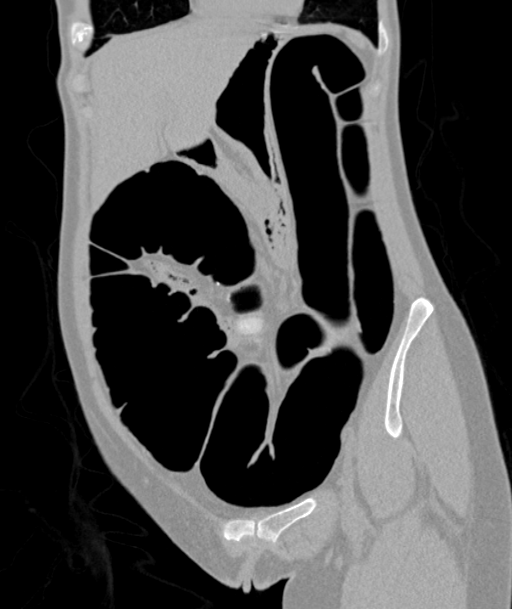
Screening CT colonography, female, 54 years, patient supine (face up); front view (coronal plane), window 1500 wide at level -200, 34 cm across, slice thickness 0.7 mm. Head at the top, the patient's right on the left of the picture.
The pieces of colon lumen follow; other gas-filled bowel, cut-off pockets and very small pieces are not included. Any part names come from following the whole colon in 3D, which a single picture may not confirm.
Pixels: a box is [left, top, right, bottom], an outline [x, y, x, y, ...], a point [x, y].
The open lumen of the colon shows in 10 places.
1. Transverse colon running into the hepatic flexure, on the patient's right: outline [170, 160, 211, 179, 238, 210, 253, 249, 252, 271, 244, 279, 226, 285, 214, 280, 212, 274, 202, 273, 198, 266, 204, 255, 190, 264, 183, 263, 171, 253, 164, 253, 160, 245, 155, 252, 140, 246, 138, 257, 126, 258, 91, 240, 94, 215, 115, 188, 140, 171, 149, 173, 152, 165]; 5.4 cm wide; filled with gas.
2. Hepatic flexure running into the ascending colon, on the patient's right: outline [90, 246, 102, 250, 103, 252, 123, 261, 126, 265, 126, 268, 105, 271, 104, 273, 91, 274]; 1.4 cm wide; gas-filled, no fluid.
3. Cecum near the ascending colon, on the patient's right: [91, 275, 236, 471]; 6.3 cm wide; gas only.
4. Transverse colon, near the midline: outline [339, 349, 351, 351, 360, 361, 361, 379, 353, 409, 339, 432, 337, 455, 321, 482, 278, 505, 237, 505, 214, 493, 206, 483, 200, 463, 224, 396, 244, 368, 255, 367, 262, 374, 268, 401, 263, 439, 249, 458, 248, 468, 266, 446, 274, 460, 273, 434, 280, 406, 304, 366]; 4.3 cm wide; filled with gas.
5. Transverse colon, near the midline: [232, 289, 259, 310]; 1.3 cm wide; filled with gas.
6. Left colic (splenic) flexure running into the transverse colon, on the patient's left: outline [315, 35, 330, 35, 341, 41, 357, 58, 364, 73, 359, 82, 333, 93, 318, 66, 310, 69, 327, 96, 334, 120, 335, 157, 347, 205, 345, 319, 332, 319, 311, 307, 303, 297, 297, 221, 271, 104, 271, 74, 278, 53, 292, 39]; 3.8 cm wide; no fluid.
7. Sigmoid colon near the descending colon, on the patient's left: [277, 314, 321, 366]; 2.3 cm wide; gas-filled, no fluid.
8. Descending colon near the left colic (splenic) flexure, on the patient's left: [336, 88, 361, 119]; 1.6 cm wide; filled with gas.
9. Descending colon, on the patient's left: [342, 125, 368, 192]; 1.7 cm wide; no fluid.
10. Descending colon near the sigmoid colon, on the patient's left: [353, 210, 392, 353]; 2.5 cm wide; no fluid.